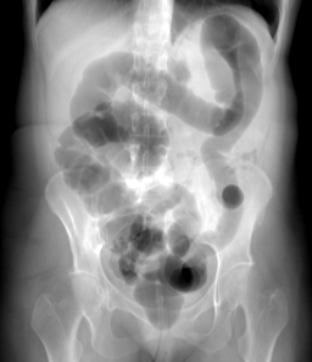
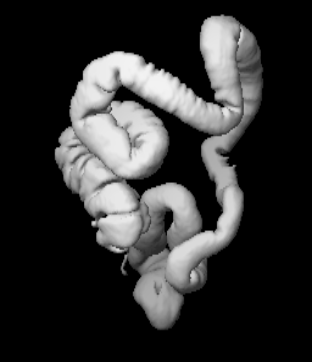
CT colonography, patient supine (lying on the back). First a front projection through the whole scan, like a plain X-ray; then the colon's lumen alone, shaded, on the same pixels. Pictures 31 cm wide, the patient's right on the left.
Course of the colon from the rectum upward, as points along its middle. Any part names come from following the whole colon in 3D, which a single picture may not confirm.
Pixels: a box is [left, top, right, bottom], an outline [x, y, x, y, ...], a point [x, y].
Rectum: [169, 319] to [170, 282] to [160, 266] to [146, 257].
Upper rectum or lowest sigmoid colon: [146, 257] to [151, 242] to [150, 228].
Sigmoid colon: [150, 228] to [157, 201] to [185, 206] to [182, 234] to [184, 246] to [195, 269] to [189, 279] to [181, 262] to [215, 241] to [233, 207] to [233, 198].
Sigmoid-descending junction: [233, 198] to [230, 197] to [220, 170] to [212, 154].
Descending colon: [212, 154] to [235, 122] to [250, 89] to [246, 59] to [236, 42].
Splenic flexure: [236, 42] to [218, 33] to [218, 58].
Transverse colon: [218, 58] to [231, 94] to [221, 122] to [188, 108] to [157, 86] to [125, 64] to [95, 82] to [83, 118] to [108, 143] to [137, 165] to [151, 142] to [136, 124].
Hepatic flexure: [136, 124] to [101, 127] to [73, 150].
Ascending colon: [73, 150] to [77, 167].
Cecum-ascending junction: [77, 167] to [101, 185].
Cecum: [101, 185] to [123, 212] to [124, 221].
The colon measures 149 cm along its middle. Gas 1,100 mL, fluid 20 mL. The lumen is widest in the descending colon (3.5 cm). Above the iliac crests, the splenic flexure rises 13 cm and the hepatic flexure 3 cm.